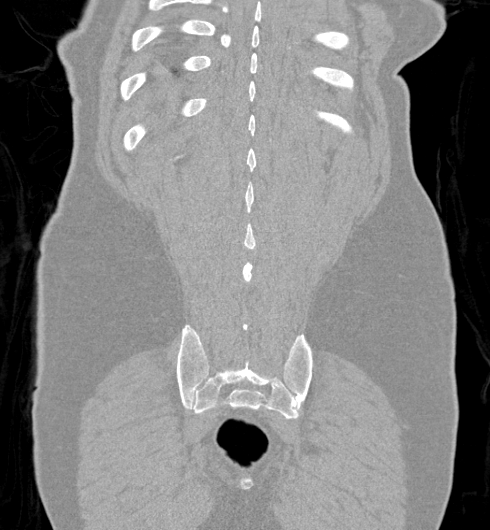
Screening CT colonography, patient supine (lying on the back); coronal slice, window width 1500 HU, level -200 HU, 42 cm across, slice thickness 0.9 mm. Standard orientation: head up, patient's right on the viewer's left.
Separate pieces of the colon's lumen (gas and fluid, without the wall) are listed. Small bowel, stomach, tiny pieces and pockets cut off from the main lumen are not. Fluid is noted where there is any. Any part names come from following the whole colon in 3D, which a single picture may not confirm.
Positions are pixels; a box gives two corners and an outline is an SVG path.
Colon lumen: one piece.
1. Rectum, near the midline: x1=217 y1=420 x2=267 y2=465; 3.2 cm wide.